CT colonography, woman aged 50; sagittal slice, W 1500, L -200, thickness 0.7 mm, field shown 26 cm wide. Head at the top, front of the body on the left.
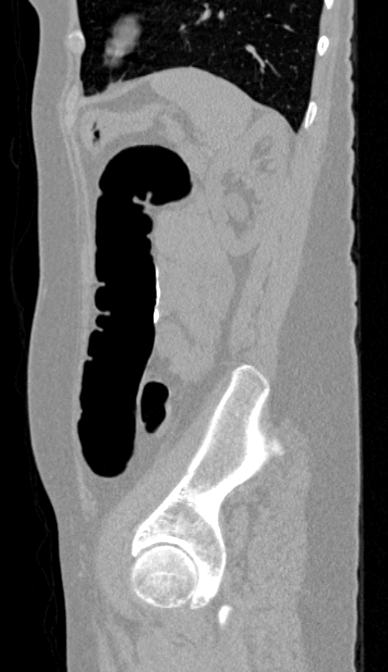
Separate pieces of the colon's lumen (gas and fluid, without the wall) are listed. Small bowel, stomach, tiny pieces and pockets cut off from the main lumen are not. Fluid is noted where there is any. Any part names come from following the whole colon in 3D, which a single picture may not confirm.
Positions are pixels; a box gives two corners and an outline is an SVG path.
Position: supine (lying on the back), as the fluid layers on the back side.
The plane lies 7 cm left of the midline. Colon lumen: 2 pieces.
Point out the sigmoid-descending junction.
x1=141 y1=382 x2=167 y2=432, 1.6 cm wide.
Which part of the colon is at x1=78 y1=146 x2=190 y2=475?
Splenic flexure running into the transverse colon, 3.7 cm wide, a little fluid, contrast-tagged, about 860 HU, up to 5 mm deep, fluid at x1=153 y1=284 x2=160 y2=322.